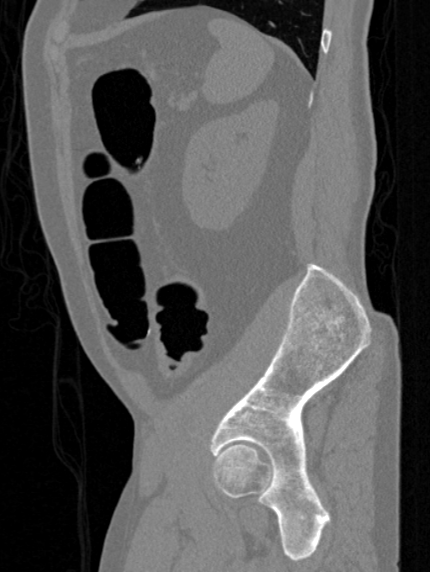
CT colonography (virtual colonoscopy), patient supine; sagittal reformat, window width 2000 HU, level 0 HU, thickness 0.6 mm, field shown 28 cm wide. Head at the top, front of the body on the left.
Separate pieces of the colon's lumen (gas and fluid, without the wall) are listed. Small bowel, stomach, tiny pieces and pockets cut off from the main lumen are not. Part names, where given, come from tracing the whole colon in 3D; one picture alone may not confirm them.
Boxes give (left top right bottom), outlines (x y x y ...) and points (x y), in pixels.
The plane lies 7 cm left of the midline. Colon lumen: 5 pieces.
| Part | Place | Width | Content |
| --- | --- | --- | --- |
| colon | (83 179 132 238) | 3.2 cm | filled with gas |
| colon | (84 153 108 177) | 1.4 cm | gas-filled, no fluid |
| colon | (89 239 147 348) | 3.0 cm | gas-filled, no fluid |
| colon | (92 69 154 169) | 3.7 cm | gas-filled, no fluid |
| colon | (156 284 207 360) | 2.7 cm | gas only |